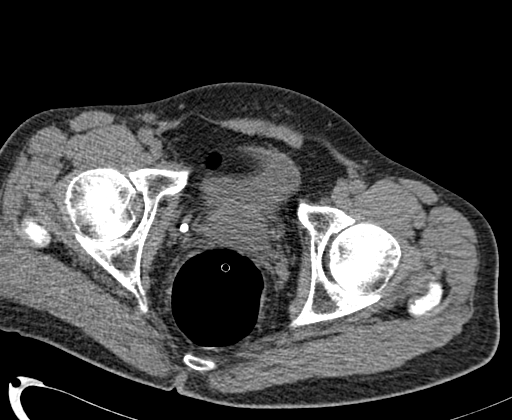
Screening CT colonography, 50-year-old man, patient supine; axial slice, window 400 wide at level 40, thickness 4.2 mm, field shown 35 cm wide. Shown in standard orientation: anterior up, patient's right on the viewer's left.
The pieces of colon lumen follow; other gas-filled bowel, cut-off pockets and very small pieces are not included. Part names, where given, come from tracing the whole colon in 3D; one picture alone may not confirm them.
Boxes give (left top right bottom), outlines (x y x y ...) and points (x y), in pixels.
Level: about 15 cm below the iliac crests. One piece of colon lumen.
1. Rectum: (173 252 261 344); 5.8 cm wide; filled with gas.